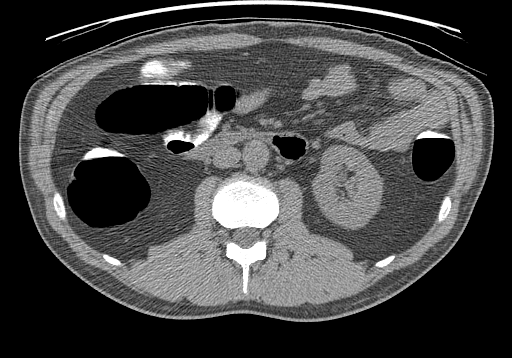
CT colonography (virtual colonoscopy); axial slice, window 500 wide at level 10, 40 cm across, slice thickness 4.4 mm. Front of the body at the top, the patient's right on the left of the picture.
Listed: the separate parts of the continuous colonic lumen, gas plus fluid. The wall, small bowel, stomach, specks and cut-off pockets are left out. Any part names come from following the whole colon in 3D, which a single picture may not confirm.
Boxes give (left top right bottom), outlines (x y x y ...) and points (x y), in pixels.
Patient prone (lying on the front): fluid settles along the front wall.
The slice lies about 7 cm above the iliac crests. Colon lumen: 4 pieces.
1. Ascending colon, on the patient's right: (69 148 148 225); 4.8 cm wide; fluid fills about 10%, tagged (690 HU), up to 11 mm deep, fluid at (83 148 124 161).
2. Transverse colon, on the patient's right: (98 82 206 131); 3.5 cm wide; filled with gas.
3. Transverse colon, near the midline: (216 89 233 107); 1.2 cm wide; no fluid.
4. Descending colon, on the patient's left: (413 132 453 179); 3.0 cm wide; 10% of it is fluid, contrast-tagged, about 640 HU, up to 6 mm deep, fluid at (418 132 449 139).